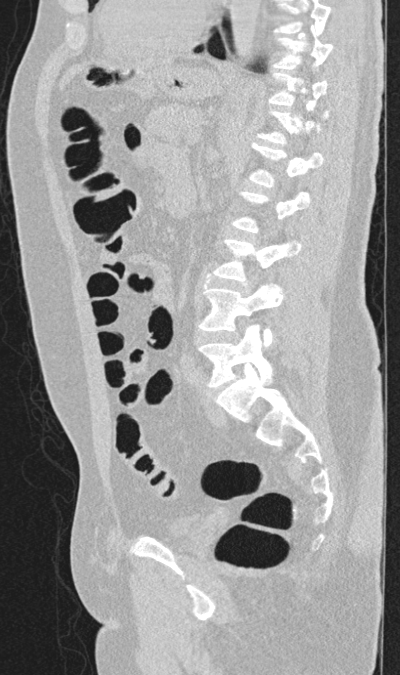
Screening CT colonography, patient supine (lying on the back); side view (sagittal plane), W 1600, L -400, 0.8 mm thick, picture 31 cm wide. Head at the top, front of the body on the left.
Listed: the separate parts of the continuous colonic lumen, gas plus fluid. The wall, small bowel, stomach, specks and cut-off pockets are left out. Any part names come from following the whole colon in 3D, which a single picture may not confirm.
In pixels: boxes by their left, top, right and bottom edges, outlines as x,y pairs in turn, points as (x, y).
The plane lies 2 cm left of the midline. Colon lumen: 8 pieces.
Colon at outline (73,108,84,111,99,129,97,140,100,156,96,163,97,166,85,176,76,179,71,176,70,170,77,166,68,165,65,157,66,151,71,145,86,143,90,138,72,140,70,137,73,133,85,129,84,125,71,130,64,128,62,118,66,111): 2.1 cm wide, gas only. Colon at outline (123,191,133,194,134,209,129,204,126,206,131,217,122,222,109,237,106,238,108,236,106,233,86,233,80,227,74,213,74,206,79,200,92,197,93,203,102,202): 2.5 cm wide, gas-filled, no fluid. Colon at outline (104,173,111,174,112,177,114,179,117,179,118,181,116,183,112,182,105,187,99,188,98,190,90,190,90,187,86,185,86,182,93,177,96,177): 1.1 cm wide, filled with gas. Colon at (l=117, t=414, r=139, b=457): 1.7 cm wide, no fluid. Colon at (l=135, t=455, r=153, b=472): 0.9 cm wide, gas-filled, no fluid. Colon at (l=201, t=461, r=259, b=499): 2.9 cm wide, no fluid. Colon at (l=215, t=525, r=288, b=567): 3.0 cm wide, gas-filled, no fluid. Colon at (l=242, t=493, r=296, b=529): 2.5 cm wide, 5% of it is fluid, up to 5 mm deep, fluid at (l=291, t=505, r=296, b=519).